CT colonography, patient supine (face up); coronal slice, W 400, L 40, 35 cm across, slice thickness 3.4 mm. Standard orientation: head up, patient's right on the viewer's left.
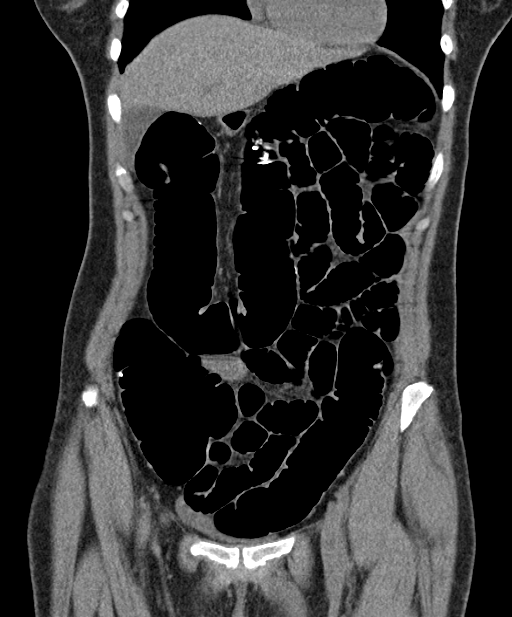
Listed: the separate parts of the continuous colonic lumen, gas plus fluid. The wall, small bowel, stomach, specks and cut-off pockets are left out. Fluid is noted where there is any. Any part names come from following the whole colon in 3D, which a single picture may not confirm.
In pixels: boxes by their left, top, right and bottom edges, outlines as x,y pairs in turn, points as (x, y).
The open lumen of the colon shows in 6 places.
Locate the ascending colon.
On the patient's right, (l=125, t=321, r=145, b=329), 0.4 cm wide; right colic (hepatic) flexure running into the ascending colon, on the patient's right, outline (169,112,190,117,212,139,213,145,193,161,180,165,154,159,153,164,159,171,159,182,147,185,138,172,137,153,151,126), 3.4 cm wide.
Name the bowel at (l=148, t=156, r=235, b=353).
Transverse colon near the right colic (hepatic) flexure, 4.1 cm wide.
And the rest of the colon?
Cecum near the ascending colon, on the patient's right, outline (148,330,159,331,185,358,196,357,197,367,204,371,203,379,211,375,219,378,212,385,214,389,228,386,236,411,222,435,208,434,202,464,181,483,161,476,143,450,144,440,137,436,130,422,123,396,130,388,123,387,121,382,135,363,118,369,115,365,119,337), 5.9 cm wide.
Sigmoid colon near the descending colon, on the patient's left, outline (356,329,378,338,390,363,386,370,383,355,369,366,382,381,376,392,380,403,375,417,366,417,371,423,365,424,367,429,361,442,299,520,258,535,224,531,217,525,216,515,230,505,235,514,243,495,254,489,268,489,283,471,288,471,288,460,305,434,318,421,324,422,325,398,341,401,335,392,339,390,340,347,345,336), 3.2 cm wide.
Left colic (splenic) flexure running into the transverse colon, near the midline, outline (371,57,410,71,428,90,431,108,428,104,410,117,390,110,374,121,335,110,322,115,322,123,314,115,318,128,308,135,269,136,263,145,271,162,284,166,287,184,270,189,289,192,293,203,291,231,279,239,293,269,295,300,271,342,249,346,240,319,248,309,240,294,246,290,239,286,235,239,239,219,248,213,243,191,250,130,278,92,292,87,297,94,305,77,345,63,354,69), 3.7 cm wide, a trace of fluid.